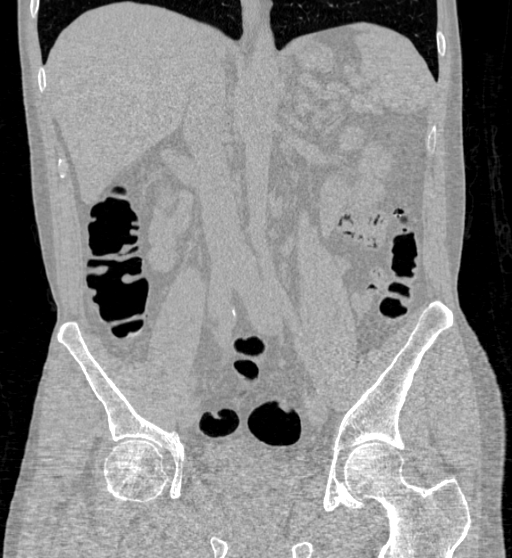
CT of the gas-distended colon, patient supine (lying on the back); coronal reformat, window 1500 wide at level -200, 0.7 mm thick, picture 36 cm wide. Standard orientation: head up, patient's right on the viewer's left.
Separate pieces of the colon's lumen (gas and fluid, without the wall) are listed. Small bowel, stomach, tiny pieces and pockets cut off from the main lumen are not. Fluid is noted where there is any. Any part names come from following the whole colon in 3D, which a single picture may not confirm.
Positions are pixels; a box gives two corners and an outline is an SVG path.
The open lumen of the colon shows in 7 places.
Cecum-ascending junction, on the patient's right, at x1=87 y1=257 x2=147 y2=320: 2.5 cm wide. Ascending colon, on the patient's right, at x1=89 y1=198 x2=137 y2=254: 2.5 cm wide. Cecum-ascending junction, on the patient's right, at x1=112 y1=320 x2=142 y2=336: 0.8 cm wide. Rectosigmoid region, near the midline, at x1=248 y1=402 x2=299 y2=444: 2.5 cm wide. Junction of the sigmoid and descending colon, on the patient's left, at x1=380 y1=298 x2=406 y2=317: 1.2 cm wide. Junction of the sigmoid and descending colon, on the patient's left, at x1=389 y1=284 x2=408 y2=295: 0.6 cm wide. Descending colon, on the patient's left, at x1=392 y1=233 x2=416 y2=276: 1.6 cm wide.